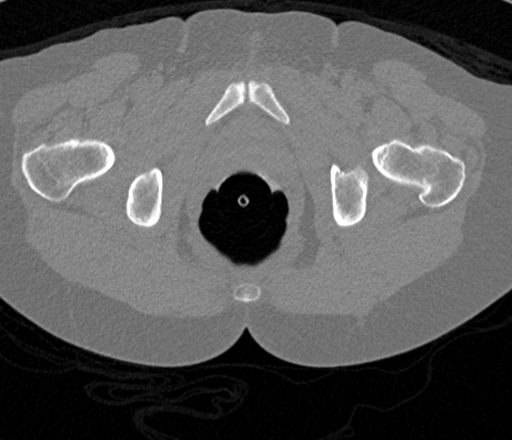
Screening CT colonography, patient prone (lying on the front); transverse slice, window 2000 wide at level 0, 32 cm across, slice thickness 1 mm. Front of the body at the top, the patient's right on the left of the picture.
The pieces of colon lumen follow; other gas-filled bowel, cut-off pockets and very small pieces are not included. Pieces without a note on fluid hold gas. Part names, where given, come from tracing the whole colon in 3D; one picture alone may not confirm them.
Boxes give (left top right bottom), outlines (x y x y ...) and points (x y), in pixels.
Height: about 16 cm below the iliac crests. The open lumen of the colon shows in one place.
| Part | Side | Place | Width | Content |
| --- | --- | --- | --- | --- |
| rectum | near the midline | (199 174 287 262) | 4.7 cm | gas, with bright residue at its wall |